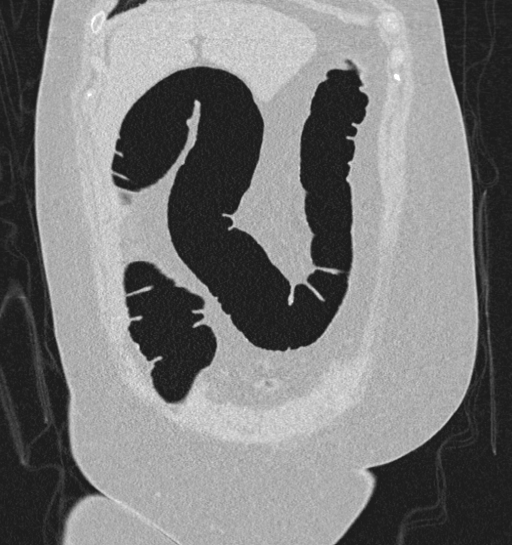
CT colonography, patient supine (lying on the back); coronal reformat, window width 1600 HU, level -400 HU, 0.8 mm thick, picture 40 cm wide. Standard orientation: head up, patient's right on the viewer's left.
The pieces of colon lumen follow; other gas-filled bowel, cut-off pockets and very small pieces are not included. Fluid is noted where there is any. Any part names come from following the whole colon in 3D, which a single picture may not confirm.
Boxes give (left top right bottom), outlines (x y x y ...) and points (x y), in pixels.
Colon lumen: 2 pieces.
Transverse colon near the right colic (hepatic) flexure, across the midline, at outline (197 67 239 79 261 117 249 184 234 211 221 215 232 222 226 228 249 235 288 282 289 306 297 285 325 301 308 282 315 270 344 272 317 265 311 255 315 234 300 174 301 137 312 99 331 70 355 70 358 90 367 97 361 121 350 123 354 135 345 136 354 146 345 176 351 206 346 288 324 330 306 345 282 350 254 344 175 248 168 203 197 140 197 98 185 120 183 148 162 176 136 190 115 183 113 176 130 179 112 165 115 155 124 156 116 145 134 103 165 78): 5.3 cm wide. Stretch from the ascending colon to the cecum, on the patient's right, at outline (138 261 152 264 174 287 183 288 203 301 201 307 190 310 203 317 191 327 204 325 215 339 209 364 195 373 186 393 177 401 163 398 151 375 155 363 163 357 159 354 148 360 129 330 131 322 143 317 130 316 127 297 154 287 151 284 126 291 126 270 130 263): 4.0 cm wide.